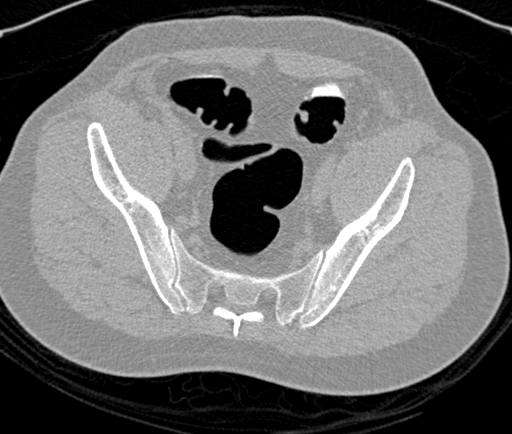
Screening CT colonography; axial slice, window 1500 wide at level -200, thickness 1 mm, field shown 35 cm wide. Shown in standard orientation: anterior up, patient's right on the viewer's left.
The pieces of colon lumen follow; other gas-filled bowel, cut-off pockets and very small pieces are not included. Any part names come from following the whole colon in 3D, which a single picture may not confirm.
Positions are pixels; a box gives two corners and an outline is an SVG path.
Position: prone, as the fluid layers on the front side.
Height: about 8 cm below the iliac crests. Colon lumen: 4 pieces.
| Part | Side | Place | Width | Content |
| --- | --- | --- | --- | --- |
| sigmoid colon | on the patient's right | outline M203 74L213 75L215 79L224 82V96L227 97L231 89L236 88L243 91L249 100L250 112L244 127L238 132H230L234 125L232 121L222 129L215 127L218 122L216 118L209 123L204 122L201 117L203 107L197 106L193 112L172 97L171 88L175 83Z | 2.3 cm | a little fluid, tagged (280 HU), up to 3 mm deep, fluid at x1=197 y1=74 x2=214 y2=78 |
| sigmoid colon near the rectum | near the midline | outline M207 140H213L223 145L224 148L229 149L235 146H253L258 144H268L270 147L261 152L235 160H225L222 157L215 159L206 156L203 151L204 142Z | 1.2 cm | no fluid |
| rectum near the sigmoid colon | near the midline | x1=211 y1=149 x2=301 y2=253 | 3.7 cm | gas-filled, no fluid |
| sigmoid colon | on the patient's left | x1=295 y1=84 x2=344 y2=142 | 2.4 cm | fluid fills about 20%, tagged (570 HU), up to 12 mm deep, fluid at x1=306 y1=84 x2=343 y2=101 |